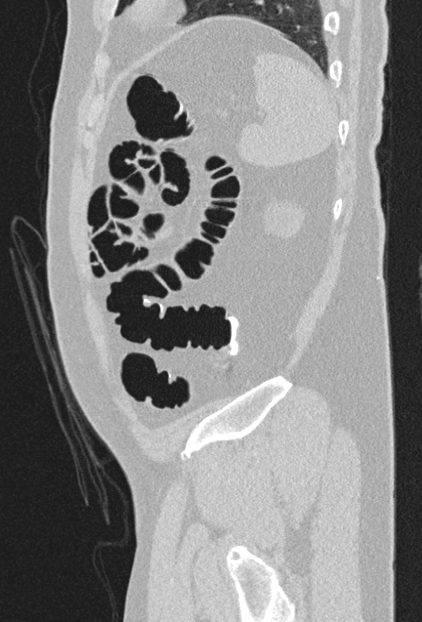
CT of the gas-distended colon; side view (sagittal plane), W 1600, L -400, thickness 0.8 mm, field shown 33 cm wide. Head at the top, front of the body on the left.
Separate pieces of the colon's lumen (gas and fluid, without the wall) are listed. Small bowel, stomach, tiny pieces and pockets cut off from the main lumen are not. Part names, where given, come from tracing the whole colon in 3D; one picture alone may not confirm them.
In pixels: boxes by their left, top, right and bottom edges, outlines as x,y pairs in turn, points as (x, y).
Position: supine (face up), as the fluid layers on the posterior side.
The plane lies 12 cm left of the midline. 10 separate pieces of colon lumen.
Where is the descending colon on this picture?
Outline (135,271,149,272,166,290,162,297,141,295,145,307,158,305,160,320,168,307,181,306,185,312,190,307,198,312,203,304,222,307,225,314,237,320,235,343,218,348,209,343,204,348,200,344,193,346,188,339,185,346,156,349,150,337,142,342,127,339,121,333,122,326,116,323,121,314,110,311,107,298,113,283), 2.8 cm wide, about 5% fluid, tagged (740 HU), fluid at (l=224, t=315, r=238, b=343); descending colon running into the left colic (splenic) flexure, outline (142,76,152,78,163,92,171,92,174,95,178,109,173,115,173,120,176,121,184,113,187,123,185,127,190,130,188,134,166,138,160,136,155,140,137,130,127,96,134,82), 3.2 cm wide, no fluid; outline (159,265,164,265,172,269,180,283,179,288,172,289,158,274,157,269), 1.1 cm wide, no fluid; outline (194,240,208,244,212,251,212,254,209,256,208,263,201,260,198,261,202,268,202,272,197,278,188,276,175,258,177,253,183,251,187,245), 1.6 cm wide, filled with gas; outline (219,208,222,208,225,211,232,212,233,215,227,222,227,224,214,224,220,226,224,230,224,234,222,237,214,235,212,237,217,241,213,242,202,234,206,233,202,226,202,223,212,222,206,215,206,211,208,209), 1.2 cm wide, no fluid; (l=206, t=157, r=224, b=169), 0.9 cm wide, gas only; (l=212, t=167, r=231, b=177), 0.5 cm wide, gas only; (l=212, t=176, r=238, b=197), 1.4 cm wide, gas-filled, no fluid; (l=213, t=202, r=235, b=207), 0.4 cm wide, no fluid.
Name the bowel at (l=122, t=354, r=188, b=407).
Sigmoid colon near the descending colon, 2.7 cm wide, filled with gas.